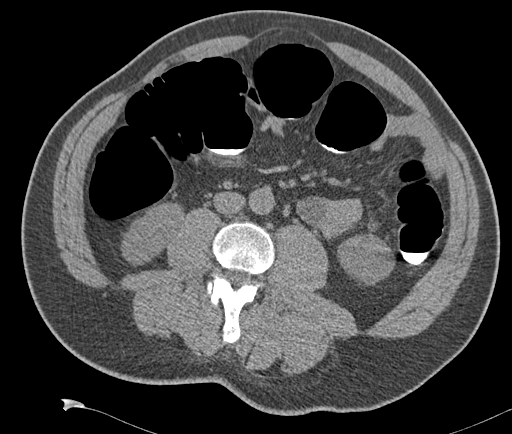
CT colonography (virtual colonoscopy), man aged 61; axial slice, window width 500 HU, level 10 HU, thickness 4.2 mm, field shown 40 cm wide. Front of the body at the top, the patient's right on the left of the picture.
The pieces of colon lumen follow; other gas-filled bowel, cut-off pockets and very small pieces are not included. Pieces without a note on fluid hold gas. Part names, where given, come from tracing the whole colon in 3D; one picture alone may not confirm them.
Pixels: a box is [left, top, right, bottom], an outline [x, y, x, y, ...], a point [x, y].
Position: supine (face up), as the fluid layers on the back side.
The slice lies about 3 cm above the top of the iliac crests. The open lumen of the colon shows in 6 places.
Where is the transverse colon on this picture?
On the patient's left, [256, 45, 332, 116], 5.0 cm wide; on the patient's left, [316, 82, 385, 149], 4.4 cm wide, gas-filled; some tagged residue lies along the wall.
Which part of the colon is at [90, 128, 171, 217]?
Ascending colon near the hepatic flexure, 5.2 cm wide.
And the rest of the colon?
Cecum near the ascending colon, on the patient's right, [126, 58, 251, 157], 5.2 cm wide, a little fluid, tagged bright, near 560 HU, up to 5 mm deep, fluid at [211, 148, 241, 153].
Descending colon, on the patient's left, [398, 186, 441, 263], 2.8 cm wide, about 10% fluid, tagged (1200 HU), up to 11 mm deep, fluid at [402, 250, 427, 263].
Descending colon, on the patient's left, [402, 163, 422, 179], 1.2 cm wide.
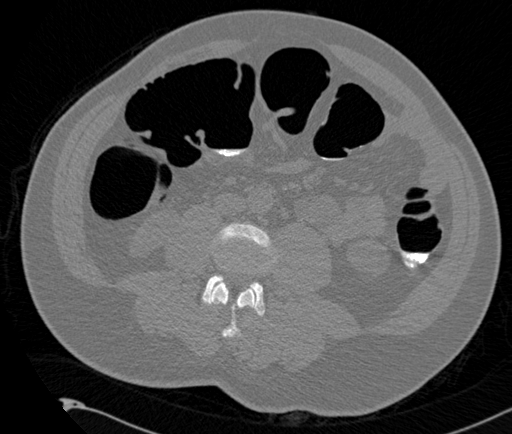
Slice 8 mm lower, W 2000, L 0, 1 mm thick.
8 separate pieces of colon lumen.
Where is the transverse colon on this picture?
On the patient's left, [261, 48, 329, 133], 4.7 cm wide; on the patient's left, outline [351, 83, 360, 87, 379, 106, 383, 115, 382, 128, 365, 143, 350, 148, 342, 146, 346, 155, 341, 160, 325, 160, 316, 151, 314, 138, 327, 123, 332, 105, 339, 99, 336, 96, 339, 88], 4.1 cm wide, a little fluid, tagged bright, near 360 HU, up to 4 mm deep, fluid at [325, 157, 338, 161].
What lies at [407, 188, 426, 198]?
Descending colon, 0.7 cm wide.
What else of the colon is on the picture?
Ascending colon, on the patient's right, [90, 147, 156, 218], 4.7 cm wide.
Cecum near the ascending colon, on the patient's right, [125, 59, 254, 166], 5.0 cm wide, under 5% fluid, tagged (810 HU), up to 7 mm deep, fluid at [214, 147, 245, 155].
Ascending colon, on the patient's right, [159, 165, 171, 185], 0.8 cm wide.
Descending colon, on the patient's left, [397, 216, 440, 267], 2.8 cm wide, fluid fills about 20%, tagged bright, near 1100 HU, up to 15 mm deep, fluid at [402, 249, 428, 267].
Descending colon, on the patient's left, [403, 201, 429, 213], 0.9 cm wide.
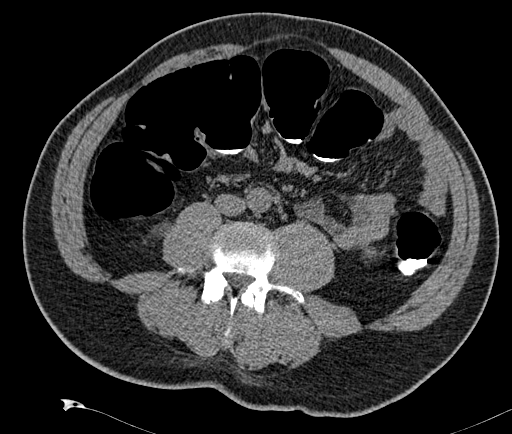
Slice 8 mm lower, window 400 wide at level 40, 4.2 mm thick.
Colon lumen: 6 pieces.
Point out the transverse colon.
On the patient's left, [264, 51, 327, 138], 4.4 cm wide, gas-filled; some tagged residue lies along the wall; on the patient's left, outline [349, 91, 364, 94, 372, 102, 373, 108, 363, 141, 349, 147, 345, 154, 337, 156, 335, 160, 320, 160, 315, 152, 318, 125, 334, 110, 336, 104, 339, 107, 347, 102, 349, 98, 344, 95], 3.2 cm wide, under 5% fluid, contrast-tagged, about 960 HU, up to 5 mm deep, fluid at [316, 155, 334, 161].
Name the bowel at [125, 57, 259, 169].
Cecum near the ascending colon, 4.6 cm wide, under 5% fluid, tagged (410 HU), up to 5 mm deep, fluid at [216, 148, 240, 153].
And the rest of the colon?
Ascending colon, on the patient's right, [92, 144, 172, 216], 4.7 cm wide.
Ascending colon, on the patient's right, [162, 161, 175, 176], 0.6 cm wide.
Descending colon, on the patient's left, outline [411, 213, 425, 217, 438, 234, 439, 240, 436, 244, 433, 240, 430, 243, 426, 262, 423, 265, 412, 267, 408, 272, 406, 257, 399, 253, 398, 242, 407, 243, 411, 237, 399, 235, 398, 225, 405, 215], 1.9 cm wide, about 15% fluid, tagged (840 HU), up to 12 mm deep, fluid at [405, 257, 426, 272].